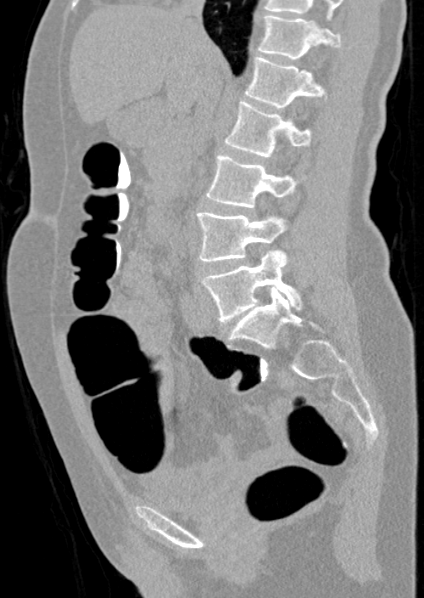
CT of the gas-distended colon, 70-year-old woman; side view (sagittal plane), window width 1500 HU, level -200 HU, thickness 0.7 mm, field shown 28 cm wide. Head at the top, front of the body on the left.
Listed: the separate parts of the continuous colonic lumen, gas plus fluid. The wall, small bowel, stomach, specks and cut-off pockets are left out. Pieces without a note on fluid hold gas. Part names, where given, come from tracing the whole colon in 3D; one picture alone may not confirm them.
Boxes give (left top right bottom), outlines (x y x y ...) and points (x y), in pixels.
The fluid lies against the posterior wall of the bowel, so the patient is supine (face up).
The plane lies 2 cm right of the midline. 7 separate pieces of colon lumen.
1. Cecum: outline (97 315 117 318 131 329 138 349 149 362 149 372 156 376 163 447 159 460 149 471 134 472 123 465 105 445 92 411 92 401 97 397 134 384 140 378 127 378 90 395 77 376 68 334 79 318); 4.4 cm wide.
2. Transverse colon: (71 194 120 310); 2.7 cm wide; a little fluid, tagged bright, near 800 HU, up to 4 mm deep, fluid at (115 241 120 269).
3. Transverse colon: (83 143 129 187); 2.4 cm wide; fluid fills about 20%, contrast-tagged, about 2080 HU, up to 9 mm deep, fluid at (117 158 129 187).
4. Transverse colon: (118 193 128 220); 0.6 cm wide; fluid-filled, almost no gas, tagged bright, near 1050 HU.
5. Sigmoid colon: outline (206 337 218 340 228 351 242 352 244 355 262 359 266 363 267 372 263 381 246 389 240 389 243 372 238 367 227 377 214 376 201 357 194 353 190 344 193 338); 1.8 cm wide; about 10% fluid, contrast-tagged, about 1020 HU, up to 7 mm deep, fluid at (257 359 267 381).
6. Rectum: (247 467 322 519); 3.0 cm wide.
7. Sigmoid colon near the rectum: outline (305 406 314 408 336 435 345 451 343 460 335 465 317 462 301 454 292 444 289 432 290 414); 2.6 cm wide.